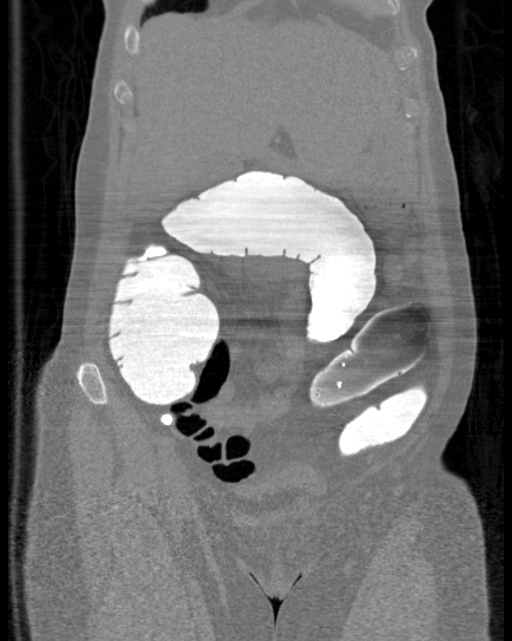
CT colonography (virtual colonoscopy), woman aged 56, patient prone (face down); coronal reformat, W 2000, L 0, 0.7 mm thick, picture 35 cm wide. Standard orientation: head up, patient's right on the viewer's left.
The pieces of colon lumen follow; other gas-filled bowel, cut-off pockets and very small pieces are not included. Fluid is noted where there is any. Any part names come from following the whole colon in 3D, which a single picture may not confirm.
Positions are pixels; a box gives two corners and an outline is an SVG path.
Colon lumen: 4 pieces.
1. Ascending colon running into the cecum, on the patient's right: x1=109 y1=246 x2=210 y2=400; 6.2 cm wide; filled with fluid, tagged (930 HU).
2. Transverse colon, across the midline: outline M249 171L293 176L337 198L357 218L369 238L374 255L373 291L351 325L338 337L324 343H313L307 338L313 306L312 260L284 254L202 253L163 227V218L179 203L198 198L204 191Z; 5.7 cm wide; filled with fluid, tagged (890 HU).
3. Transverse colon, on the patient's left: outline M405 307H416L427 321L422 353L414 364L360 396L333 405H314L310 390L316 375L352 348V341L375 315Z; 4.1 cm wide; part gas, part fluid.
4. Sigmoid colon, on the patient's left: outline M417 385L424 388L426 400L402 435L381 444L367 446L351 455H343L339 448L343 433L385 400Z; 2.5 cm wide; fluid-filled, almost no gas, tagged bright, near 1040 HU.